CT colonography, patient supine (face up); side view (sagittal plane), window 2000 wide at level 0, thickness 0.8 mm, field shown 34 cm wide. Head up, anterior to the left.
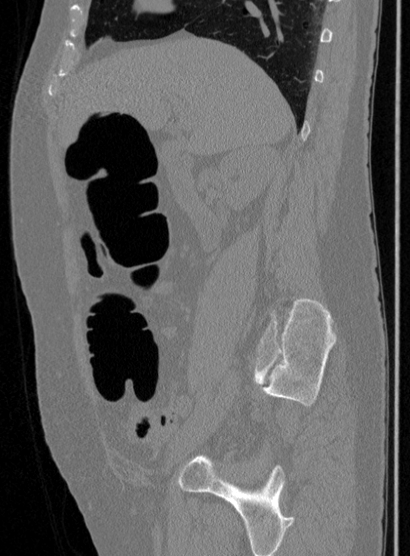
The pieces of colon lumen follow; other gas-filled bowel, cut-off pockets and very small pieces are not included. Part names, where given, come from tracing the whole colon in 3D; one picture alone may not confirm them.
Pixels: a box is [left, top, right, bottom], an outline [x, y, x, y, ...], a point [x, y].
The plane lies 6 cm right of the midline. The open lumen of the colon shows in 3 places.
Right colic (hepatic) flexure running into the ascending colon at outline [113, 113, 133, 118, 153, 147, 155, 173, 137, 182, 151, 182, 156, 188, 157, 202, 155, 208, 138, 216, 160, 214, 167, 227, 168, 242, 162, 256, 130, 266, 117, 262, 110, 254, 88, 201, 90, 182, 107, 177, 107, 170, 100, 167, 87, 178, 75, 178, 68, 174, 65, 162, 68, 148, 77, 141, 91, 117]: 4.7 cm wide, no fluid. Transverse colon at [87, 295, 157, 400]: 4.6 cm wide, no fluid. Upper cecum or lowest ascending colon at [132, 265, 157, 286]: 1.5 cm wide, gas-filled, no fluid.